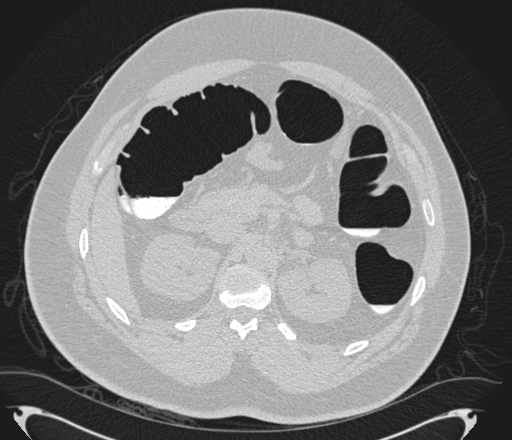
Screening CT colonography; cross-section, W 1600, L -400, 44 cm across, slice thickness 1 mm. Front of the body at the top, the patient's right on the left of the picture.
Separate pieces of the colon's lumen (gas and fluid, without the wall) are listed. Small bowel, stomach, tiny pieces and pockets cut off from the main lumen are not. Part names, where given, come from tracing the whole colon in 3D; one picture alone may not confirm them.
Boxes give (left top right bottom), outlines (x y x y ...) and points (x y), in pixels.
The fluid lies against the back wall of the bowel, so the patient is supine (lying on the back).
The slice lies about 13 cm above the iliac crests. The open lumen of the colon shows in 5 places.
| Part | Side | Place | Width | Content |
| --- | --- | --- | --- | --- |
| transverse colon running into the hepatic flexure | on the patient's right | outline (216 84 239 87 259 99 269 114 267 129 258 132 251 110 251 137 235 150 222 152 221 160 211 168 183 180 177 198 161 214 149 219 126 211 119 200 119 188 121 195 128 192 117 160 120 154 125 158 131 156 123 149 139 128 147 135 151 132 141 124 144 116 163 106 176 116 176 101 197 92 204 100 203 90) | 5.4 cm | 10% of it is fluid, contrast-tagged, about 520 HU, up to 22 mm deep, fluid at (119 194 177 219) |
| transverse colon | on the patient's left | (276 80 342 142) | 4.8 cm | no fluid |
| transverse colon | on the patient's left | (339 156 409 236) | 3.6 cm | fluid fills about 5%, tagged (400 HU), up to 9 mm deep, fluid at (343 227 380 236) |
| transverse colon | on the patient's left | (350 125 386 156) | 2.4 cm | gas only |
| descending colon | on the patient's left | (356 243 412 312) | 4.2 cm | fluid fills about 5%, contrast-tagged, about 370 HU, up to 8 mm deep, fluid at (371 304 393 312) |